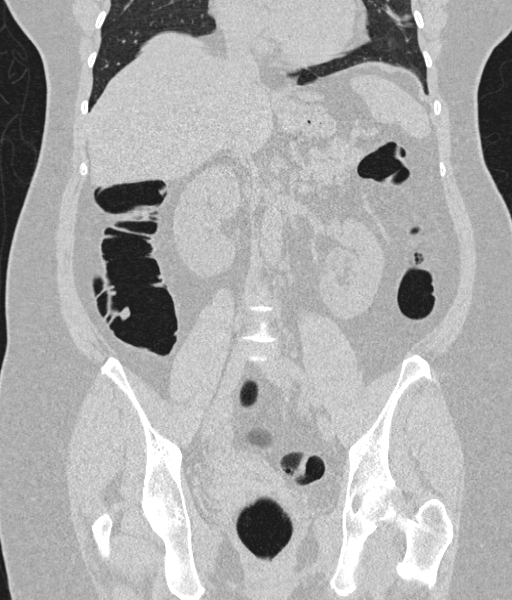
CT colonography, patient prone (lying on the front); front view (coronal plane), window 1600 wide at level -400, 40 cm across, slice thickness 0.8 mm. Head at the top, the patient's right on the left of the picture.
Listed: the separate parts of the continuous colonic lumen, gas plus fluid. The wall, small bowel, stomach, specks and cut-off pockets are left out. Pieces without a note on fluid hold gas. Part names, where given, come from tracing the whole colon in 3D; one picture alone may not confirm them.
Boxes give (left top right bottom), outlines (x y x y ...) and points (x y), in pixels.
The open lumen of the colon shows in 10 places.
Upper cecum or lowest ascending colon, on the patient's right, at (94 278 102 294): 0.6 cm wide. Right colic (hepatic) flexure, on the patient's right, at (95 180 165 212): 2.1 cm wide. Upper cecum or lowest ascending colon, on the patient's right, at (97 292 106 315): 0.7 cm wide. Ascending colon, on the patient's right, at outline (107 228 148 238 142 239 151 248 144 256 155 261 159 272 156 277 160 280 150 285 166 290 176 319 172 334 175 341 167 353 129 343 110 328 117 316 122 322 131 311 127 305 120 310 112 307 117 291 110 284 109 261 103 256 102 244 117 235 105 233): 3.7 cm wide. Ascending colon near the right colic (hepatic) flexure, on the patient's right, at (118 221 156 232): 0.9 cm wide. Rectum, near the midline, at (237 500 291 556): 3.6 cm wide. Sigmoid colon, near the midline, at (241 383 256 403): 0.9 cm wide. Sigmoid colon, on the patient's left, at outline (312 457 317 458 318 460 320 460 322 462 323 464 323 472 320 477 318 478 304 483 301 482 302 481 301 480 299 481 300 480 303 480 306 476 306 465 308 462 308 460): 1.4 cm wide. Splenic flexure, on the patient's left, at outline (389 142 395 143 392 156 408 171 407 176 398 182 394 181 397 174 396 170 380 180 373 177 361 176 358 172 358 166 361 161): 2.1 cm wide. Descending colon, on the patient's left, at (398 269 433 318): 2.6 cm wide.